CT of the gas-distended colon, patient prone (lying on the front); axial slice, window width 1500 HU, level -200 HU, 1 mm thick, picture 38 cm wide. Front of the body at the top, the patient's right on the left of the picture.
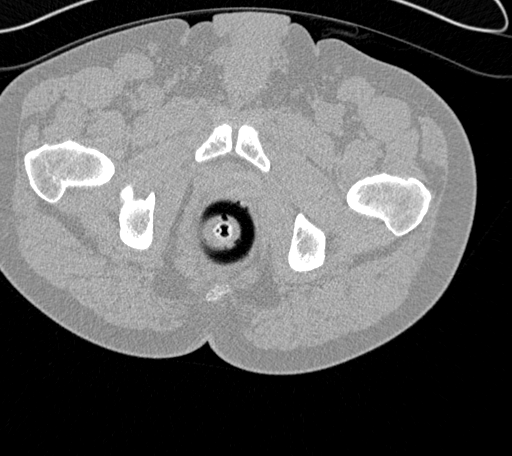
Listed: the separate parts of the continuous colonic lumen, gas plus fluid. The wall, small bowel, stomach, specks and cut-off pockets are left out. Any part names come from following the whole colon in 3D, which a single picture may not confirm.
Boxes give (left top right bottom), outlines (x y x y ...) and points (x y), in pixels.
The slice lies about 18 cm below the iliac crests. Colon lumen: one piece.
1. Rectum, near the midline: outline (221 202 229 203 230 205 235 204 241 209 246 209 245 213 249 216 253 232 251 243 244 254 242 253 237 258 235 256 234 259 229 259 229 261 223 261 210 255 214 256 218 252 229 251 237 246 240 242 238 240 242 240 241 224 232 214 226 213 226 219 222 217 222 212 218 213 212 211 212 214 210 213 207 215 210 207); 0.9 cm wide; no fluid.